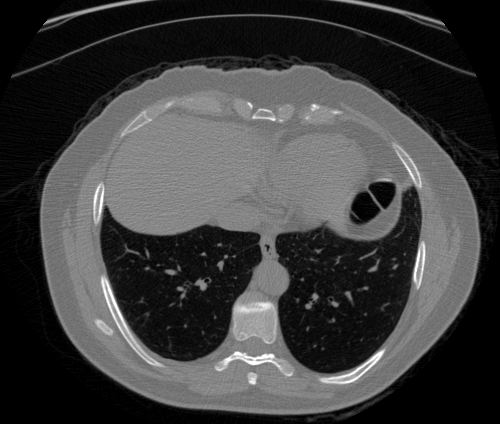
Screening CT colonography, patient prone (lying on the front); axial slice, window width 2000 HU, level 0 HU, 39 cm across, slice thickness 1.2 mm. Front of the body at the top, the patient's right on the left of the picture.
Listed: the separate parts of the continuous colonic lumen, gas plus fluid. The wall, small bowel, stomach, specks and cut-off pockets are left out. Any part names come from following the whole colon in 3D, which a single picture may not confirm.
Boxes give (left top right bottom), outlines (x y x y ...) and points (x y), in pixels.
The slice lies about 24 cm above the iliac crests. Colon lumen: 2 pieces.
1. Splenic flexure, on the patient's left: outline (361 193 367 193 371 200 379 209 372 217 366 221 362 220 361 222 358 221 357 223 353 220 354 219 351 217 351 215 357 220 362 220 352 209 352 205 357 196); 1.6 cm wide; gas only.
2. Splenic flexure, on the patient's left: outline (379 178 390 179 390 183 393 184 392 185 394 187 393 195 389 203 385 207 379 202 369 188 372 184 376 183 377 179); 1.6 cm wide; about 15% fluid, tagged (220 HU), up to 4 mm deep, fluid at (377 178 391 182).